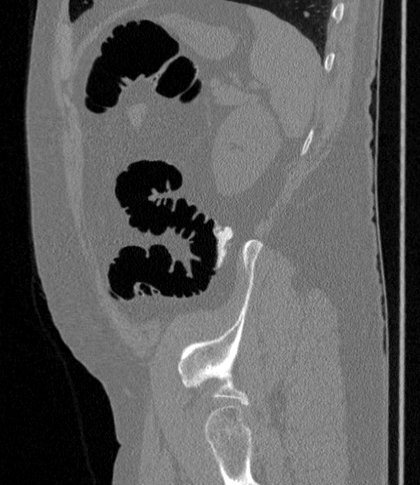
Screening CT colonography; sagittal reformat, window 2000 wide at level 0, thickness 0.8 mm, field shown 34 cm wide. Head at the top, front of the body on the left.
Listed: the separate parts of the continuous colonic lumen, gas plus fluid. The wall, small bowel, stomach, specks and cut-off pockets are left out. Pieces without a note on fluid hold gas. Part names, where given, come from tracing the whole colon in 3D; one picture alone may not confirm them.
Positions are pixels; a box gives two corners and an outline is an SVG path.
Patient supine (face up): fluid settles along the back wall.
The plane lies 10 cm left of the midline. 4 separate pieces of colon lumen.
| Part | Place | Width | Content |
| --- | --- | --- | --- |
| left colic (splenic) flexure running into the transverse colon | outline M141 20L162 28L177 43V52L147 76L142 72L134 79L120 76L124 85L117 83L120 91L115 103L102 105L103 111L91 110L86 104L89 97L86 90L94 63L103 54L102 44L114 37L113 30L117 26L125 27L131 21L138 25Z | 4.0 cm | gas |
| stretch from the sigmoid colon to the descending colon | outline M140 161L164 162L181 177L177 188L168 179L166 190L151 187L149 201L157 199V207L170 199L174 212L184 199L195 207L192 221L201 214L203 223L211 220L233 231L222 262L211 267L214 273L197 293L164 295L137 280L127 299L111 287L110 265L125 247L143 249L147 259L152 246H163L171 260L167 271L180 262L187 278L193 277L192 260L201 262L191 251L194 229L184 237V226L176 232L175 225H166L155 234L130 223L129 207L121 205L115 189L119 175Z | 2.8 cm | about 5% fluid, tagged (620 HU), up to 18 mm deep, fluid at x1=212 y1=223 x2=233 y2=266 |
| descending colon near the left colic (splenic) flexure | outline M180 57H184L191 62L194 69L193 77L183 91L172 97L165 96L156 90L159 80L170 63Z | 2.2 cm | gas |
| descending colon near the left colic (splenic) flexure | x1=180 y1=80 x2=199 y2=101 | 0.8 cm | gas |